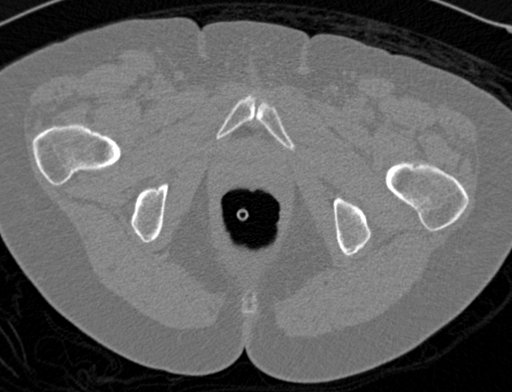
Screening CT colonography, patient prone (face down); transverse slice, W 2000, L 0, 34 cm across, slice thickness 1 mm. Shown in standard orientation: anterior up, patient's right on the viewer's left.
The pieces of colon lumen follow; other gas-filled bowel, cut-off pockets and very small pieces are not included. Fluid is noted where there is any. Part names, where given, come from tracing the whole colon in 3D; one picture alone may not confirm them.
Pixels: a box is [left, top, right, bottom], an outline [x, y, x, y, ...], a point [x, y].
Level: about 17 cm below the iliac crests. One piece of colon lumen.
Rectum, near the midline, at [222, 190, 278, 247]: 3.3 cm wide.
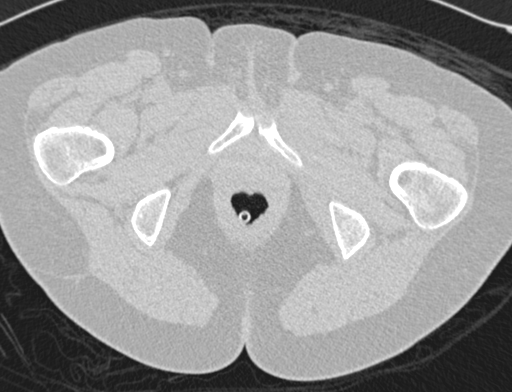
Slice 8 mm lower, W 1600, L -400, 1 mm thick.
Colon lumen: one piece.
Rectum, near the midline, at outline [236, 194, 245, 194, 247, 197, 252, 196, 254, 194, 260, 195, 264, 198, 266, 202, 266, 207, 250, 222, 251, 214, 247, 209, 242, 208, 237, 213, 233, 206, 231, 201, 232, 197]: 1.3 cm wide.
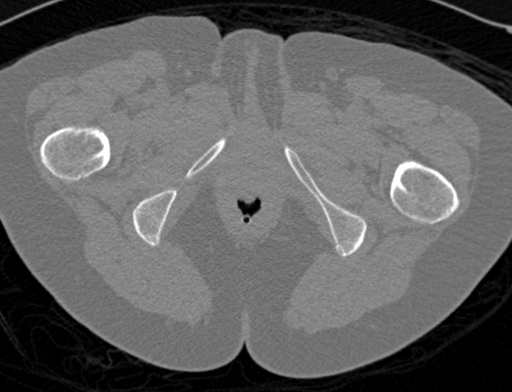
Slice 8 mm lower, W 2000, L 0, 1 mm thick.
One piece of colon lumen.
Rectum, near the midline, at [238, 199, 259, 215]: 0.6 cm wide.